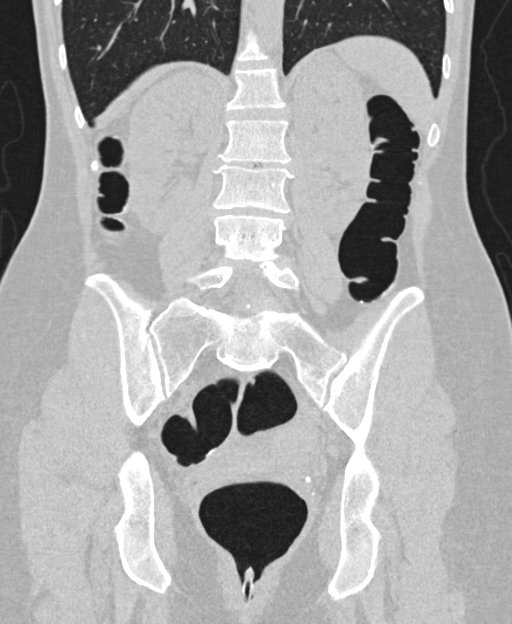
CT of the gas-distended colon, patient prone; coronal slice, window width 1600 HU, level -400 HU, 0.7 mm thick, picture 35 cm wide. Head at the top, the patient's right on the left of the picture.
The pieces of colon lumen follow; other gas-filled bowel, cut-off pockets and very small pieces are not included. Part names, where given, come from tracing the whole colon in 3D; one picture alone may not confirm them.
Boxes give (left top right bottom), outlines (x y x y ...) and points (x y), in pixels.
Colon lumen: 7 pieces.
Ascending colon near the right colic (hepatic) flexure, on the patient's right, at (98 172 127 212): 1.8 cm wide, gas only. Right colic (hepatic) flexure running into the ascending colon, on the patient's right, at (99 137 122 166): 1.4 cm wide, gas-filled, no fluid. Ascending colon, on the patient's right, at (102 218 122 230): 0.7 cm wide, no fluid. Sigmoid colon, on the patient's right, at outline (220 380 233 380 237 384 236 397 228 403 231 419 227 435 202 459 183 465 163 442 164 426 171 417 178 416 197 432 194 399 200 391 209 385 217 385): 2.4 cm wide, filled with gas. Rectum, across the midline, at outline (259 482 289 488 304 501 306 516 285 552 265 564 254 581 255 571 250 564 243 571 242 581 235 557 208 534 199 512 205 496 217 489): 5.3 cm wide, gas only. Sigmoid colon, near the midline, at (238 372 296 433): 3.2 cm wide, gas only. Descending colon, on the patient's left, at outline (375 96 387 96 398 105 412 124 410 130 417 133 418 144 410 149 417 155 411 160 413 172 407 183 410 192 407 211 402 214 402 231 395 239 388 235 379 239 395 245 395 273 383 291 366 301 354 298 349 286 351 282 366 282 368 277 349 278 341 268 339 248 361 207 378 202 367 196 370 183 381 182 371 176 371 165 375 153 385 151 376 149 378 146 389 139 378 135 371 141 373 117 368 102): 3.1 cm wide, filled with gas.